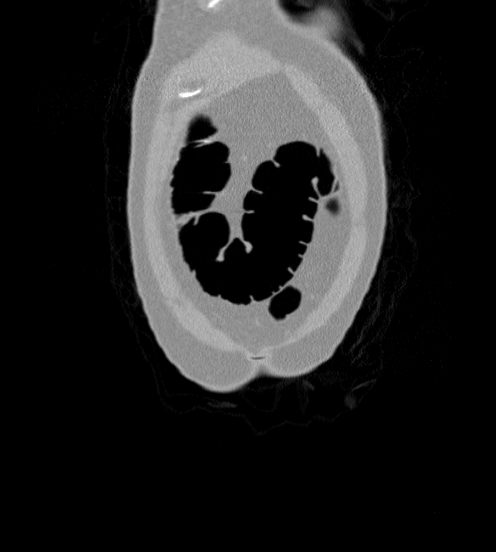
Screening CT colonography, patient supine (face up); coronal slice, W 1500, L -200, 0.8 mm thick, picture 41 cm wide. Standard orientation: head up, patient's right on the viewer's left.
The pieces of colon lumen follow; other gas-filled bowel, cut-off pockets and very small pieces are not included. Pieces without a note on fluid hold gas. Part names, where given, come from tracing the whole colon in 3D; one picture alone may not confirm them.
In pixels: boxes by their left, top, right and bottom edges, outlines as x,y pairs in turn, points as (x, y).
Colon lumen: 3 pieces.
1. Transverse colon running into the hepatic flexure, on the patient's right: (l=171, t=142, r=229, b=213); 3.6 cm wide.
2. Transverse colon, on the patient's left: outline (292,142,312,146,317,157,324,154,333,178,327,194,318,189,317,175,310,179,317,198,307,198,316,204,315,212,312,218,301,215,312,224,310,240,298,241,305,249,294,270,286,267,292,275,267,297,249,294,248,303,205,291,185,259,180,231,192,219,196,225,201,215,221,214,228,235,214,260,225,259,235,238,248,254,253,246,244,239,242,220,255,212,244,208,244,199,250,191,264,192,252,184,257,169,269,160,279,168,278,148); 4.4 cm wide.
3. Hepatic flexure, on the patient's right: outline (200,118,203,119,204,122,206,119,209,125,212,126,215,130,213,133,208,134,204,138,194,139,190,141,188,140,188,137,191,125,194,124); 1.4 cm wide.